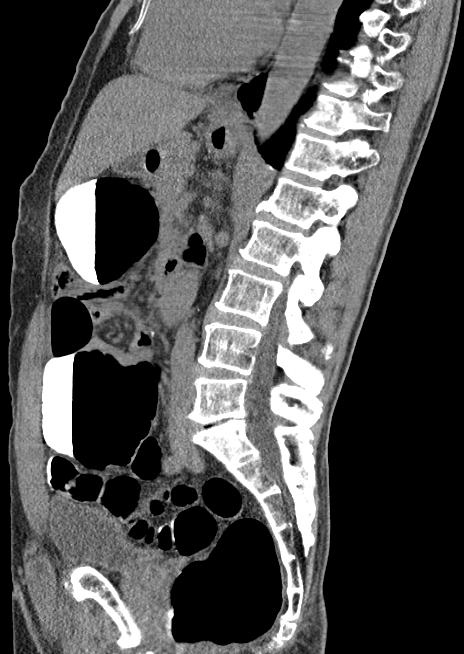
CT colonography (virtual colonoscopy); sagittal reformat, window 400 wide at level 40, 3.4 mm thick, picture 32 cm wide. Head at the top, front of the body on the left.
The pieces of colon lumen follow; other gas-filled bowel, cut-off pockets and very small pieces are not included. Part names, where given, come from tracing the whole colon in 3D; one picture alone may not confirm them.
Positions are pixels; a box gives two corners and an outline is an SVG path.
Patient prone (face down): fluid settles along the front wall.
The plane lies in the midline. 8 separate pieces of colon lumen.
| Part | Place | Width | Content |
| --- | --- | --- | --- |
| cecum | x1=42 y1=352 x2=156 y2=467 | 6.6 cm | 25% of it is fluid, contrast-tagged, about 800 HU, up to 23 mm deep, fluid at x1=42 y1=354 x2=75 y2=455 |
| transverse colon | x1=56 y1=179 x2=156 y2=282 | 5.7 cm | fluid fills about 40%, tagged (700 HU), up to 31 mm deep, fluid at x1=56 y1=180 x2=100 y2=282 |
| sigmoid colon | x1=131 y1=523 x2=145 y2=536 | 0.7 cm | gas only |
| sigmoid colon | x1=160 y1=529 x2=168 y2=547 | 0.7 cm | gas only |
| rectum near the sigmoid colon | x1=172 y1=519 x2=280 y2=642 | 6.0 cm | gas-filled; some tagged residue lies along the wall |
| sigmoid colon | x1=173 y1=487 x2=194 y2=503 | 1.1 cm | gas-filled, no fluid |
| sigmoid colon | x1=175 y1=508 x2=215 y2=554 | 2.6 cm | filled with gas |
| sigmoid colon | x1=204 y1=480 x2=238 y2=515 | 1.9 cm | gas only |